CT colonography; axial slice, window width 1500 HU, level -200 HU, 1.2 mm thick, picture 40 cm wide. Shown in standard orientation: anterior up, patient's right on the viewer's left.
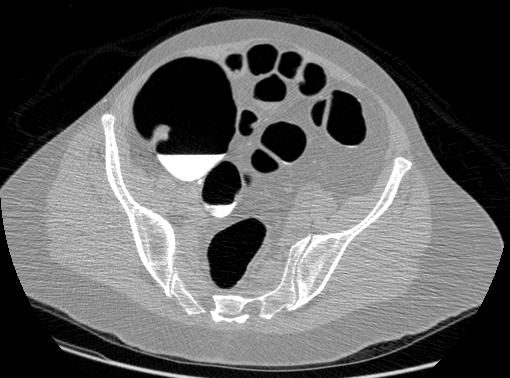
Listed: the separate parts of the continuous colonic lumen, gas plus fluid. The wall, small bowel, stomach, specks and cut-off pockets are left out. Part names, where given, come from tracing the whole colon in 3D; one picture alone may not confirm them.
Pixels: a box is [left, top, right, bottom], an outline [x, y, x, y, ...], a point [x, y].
The fluid lies against the posterior wall of the bowel, so the patient is supine.
Level: about 8 cm below the top of the iliac crests. The open lumen of the colon shows in 7 places.
Colon, on the patient's right, at [133, 57, 235, 180]: 5.9 cm wide, fluid fills about 15%, tagged (1520 HU), up to 23 mm deep, fluid at [158, 152, 222, 180]. Colon, on the patient's right, at [202, 161, 240, 216]: 2.5 cm wide, 20% of it is fluid, tagged (920 HU), up to 12 mm deep, fluid at [205, 202, 234, 216]. Colon, near the midline, at outline [247, 219, 256, 219, 260, 222, 258, 223, 265, 229, 264, 236, 235, 283, 221, 287, 211, 276, 211, 263, 208, 257, 209, 247, 212, 246, 210, 244, 215, 235]: 3.2 cm wide, gas only. Colon, near the midline, at [252, 150, 277, 172]: 1.4 cm wide, gas only. Colon, near the midline, at [261, 122, 305, 161]: 2.6 cm wide, gas only. Colon, on the patient's left, at [312, 101, 324, 125]: 0.8 cm wide, gas-filled, no fluid. Colon, on the patient's left, at [327, 91, 365, 144]: 2.8 cm wide, filled with gas.